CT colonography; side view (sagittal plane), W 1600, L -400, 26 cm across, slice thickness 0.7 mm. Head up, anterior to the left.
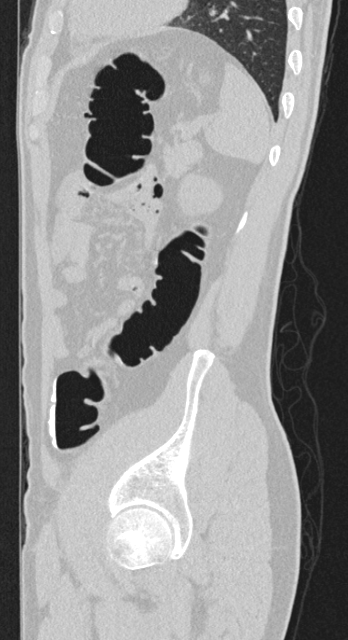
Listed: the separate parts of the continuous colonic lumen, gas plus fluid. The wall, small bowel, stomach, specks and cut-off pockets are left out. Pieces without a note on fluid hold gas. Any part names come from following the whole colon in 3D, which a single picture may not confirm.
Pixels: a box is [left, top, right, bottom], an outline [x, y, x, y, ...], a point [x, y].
Patient prone: fluid settles along the anterior wall.
The plane lies 8 cm left of the midline. The open lumen of the colon shows in 4 places.
1. Junction of the sigmoid and descending colon: [49, 372, 103, 447]; 2.7 cm wide; about 10% fluid, tagged (890 HU), up to 7 mm deep, fluid at [49, 382, 57, 446].
2. Transverse colon: outline [86, 164, 101, 172, 103, 175, 110, 178, 112, 181, 110, 183, 101, 185, 90, 180, 86, 176, 84, 171, 84, 166]; 0.9 cm wide.
3. Left colic (splenic) flexure running into the transverse colon: [85, 54, 163, 177]; 3.7 cm wide.
4. Descending colon: outline [186, 232, 203, 242, 203, 246, 195, 246, 203, 252, 202, 259, 180, 250, 200, 267, 194, 304, 167, 344, 160, 350, 151, 344, 150, 355, 139, 357, 136, 364, 127, 364, 111, 349, 112, 339, 123, 331, 124, 323, 135, 312, 142, 313, 145, 302, 157, 304, 152, 293, 163, 276, 156, 273, 155, 261, 171, 241]; 3.0 cm wide; almost all gas.